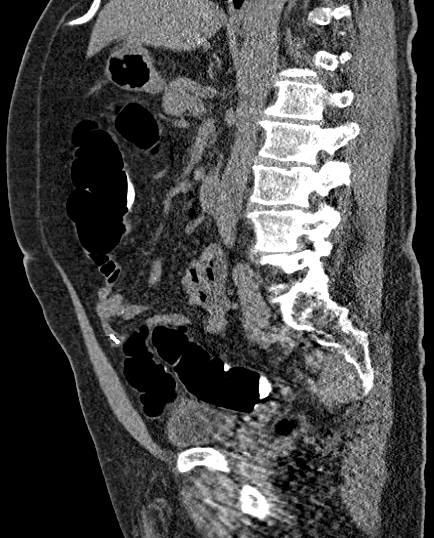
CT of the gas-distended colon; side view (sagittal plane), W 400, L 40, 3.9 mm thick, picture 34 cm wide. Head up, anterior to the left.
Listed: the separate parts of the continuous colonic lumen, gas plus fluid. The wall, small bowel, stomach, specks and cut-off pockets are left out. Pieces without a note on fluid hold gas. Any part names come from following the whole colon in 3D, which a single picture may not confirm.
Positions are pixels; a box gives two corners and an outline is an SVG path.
The fluid lies against the back wall of the bowel, so the patient is supine (face up).
The plane lies 2 cm left of the midline. The open lumen of the colon shows in 5 places.
Transverse colon at x1=68 y1=131 x2=133 y2=253: 3.3 cm wide, fluid fills about 5%, tagged (410 HU), up to 8 mm deep, fluid at x1=124 y1=178 x2=133 y2=208. Transverse colon at x1=117 y1=107 x2=155 y2=146: 2.4 cm wide. Sigmoid colon at outline M136 337L140 340L144 352L149 355L151 363L154 366H160L162 372L168 374L173 381V387L169 392L170 396L161 402L157 413L150 415L142 398L148 391L135 386L126 374L127 361L136 357L129 354L127 349Z: 2.2 cm wide. Sigmoid colon at x1=153 y1=329 x2=185 y2=362: 2.0 cm wide. Sigmoid colon at outline M191 344L204 351L208 364L213 360L221 362L224 379L230 376L234 368L264 376L269 386L268 394L257 398L249 410L228 407L199 397L187 387L176 370Z: 2.8 cm wide, about 10% fluid, contrast-tagged, about 1110 HU, up to 12 mm deep, fluid at x1=255 y1=376 x2=269 y2=398.